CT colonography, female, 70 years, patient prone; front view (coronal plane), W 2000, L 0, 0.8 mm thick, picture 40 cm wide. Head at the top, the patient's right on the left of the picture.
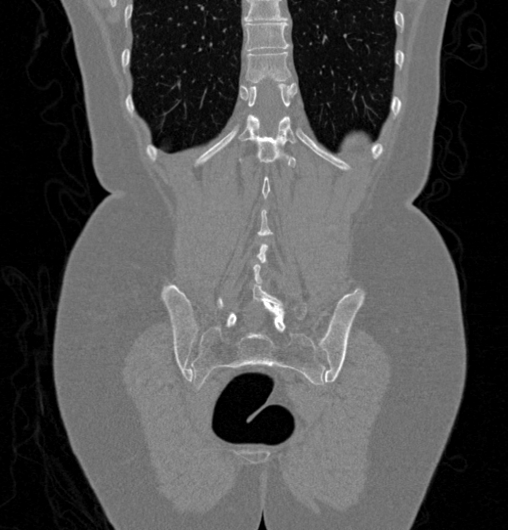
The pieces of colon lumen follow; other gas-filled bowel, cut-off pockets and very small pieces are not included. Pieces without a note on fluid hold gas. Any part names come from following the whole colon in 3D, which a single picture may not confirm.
In pixels: boxes by their left, top, right and bottom edges, outlines as x,y pairs in turn, points as (x, y).
One piece of colon lumen.
1. Rectum near the sigmoid colon, near the midline: (l=213, t=373, r=293, b=444); 3.0 cm wide.